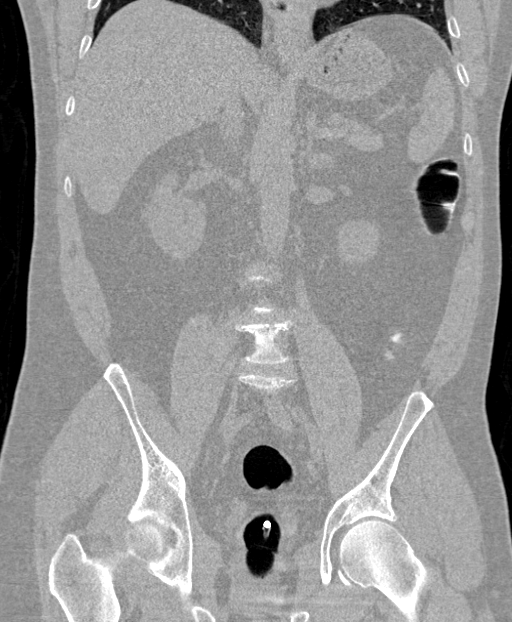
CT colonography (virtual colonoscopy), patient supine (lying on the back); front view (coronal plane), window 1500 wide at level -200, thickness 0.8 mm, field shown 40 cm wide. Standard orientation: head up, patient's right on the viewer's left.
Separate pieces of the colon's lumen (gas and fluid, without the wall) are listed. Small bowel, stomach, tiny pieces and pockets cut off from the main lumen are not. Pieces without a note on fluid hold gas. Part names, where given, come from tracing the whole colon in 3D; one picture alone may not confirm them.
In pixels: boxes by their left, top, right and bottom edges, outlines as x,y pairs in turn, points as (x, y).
3 separate pieces of colon lumen.
1. Sigmoid colon near the rectum, near the midline: (l=244, t=446, r=290, b=488); 3.1 cm wide.
2. Rectum, near the midline: (l=244, t=515, r=278, b=574); 2.6 cm wide; gas, with bright residue at its wall.
3. Descending colon, on the patient's left: (l=417, t=161, r=458, b=233); 2.9 cm wide; a trace of fluid.